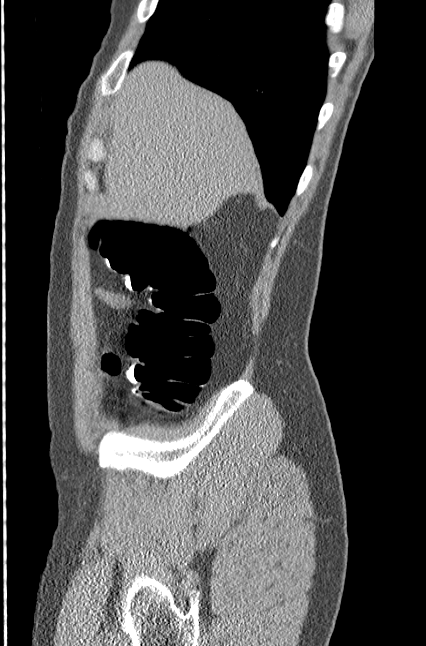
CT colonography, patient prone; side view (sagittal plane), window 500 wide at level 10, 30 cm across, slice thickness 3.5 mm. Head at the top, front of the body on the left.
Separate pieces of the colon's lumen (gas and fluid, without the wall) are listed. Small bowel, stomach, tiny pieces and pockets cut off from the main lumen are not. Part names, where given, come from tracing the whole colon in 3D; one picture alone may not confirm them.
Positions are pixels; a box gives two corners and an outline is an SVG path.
The plane lies 11 cm right of the midline. One piece of colon lumen.
Loop of colon at outline M104 223L185 235L213 279L212 289L187 297L212 296L219 309L214 320L178 318L207 326V332L183 337L208 336L212 350L178 356L207 359L204 382L164 378L165 384L197 388L189 402L167 396L175 409L145 397L153 391L127 375L132 367L147 366L145 360H132L141 358L128 349L131 326L141 327L142 311L156 316L166 311L154 304L159 286L128 287L131 273L114 268L101 252L103 235L91 242L94 228Z: 4.0 cm wide, under 5% fluid, tagged (1020 HU), up to 8 mm deep, fluid at x1=126 y1=275 x2=132 y2=287 and x1=127 y1=367 x2=137 y2=382.